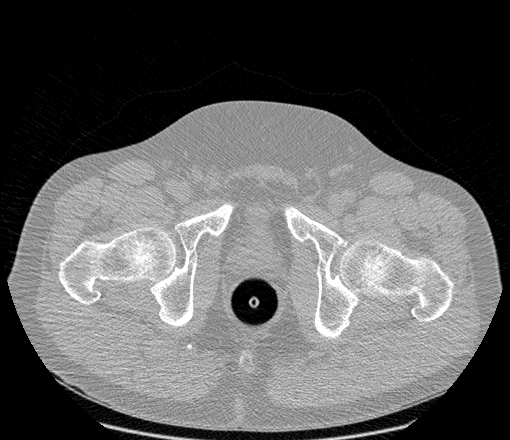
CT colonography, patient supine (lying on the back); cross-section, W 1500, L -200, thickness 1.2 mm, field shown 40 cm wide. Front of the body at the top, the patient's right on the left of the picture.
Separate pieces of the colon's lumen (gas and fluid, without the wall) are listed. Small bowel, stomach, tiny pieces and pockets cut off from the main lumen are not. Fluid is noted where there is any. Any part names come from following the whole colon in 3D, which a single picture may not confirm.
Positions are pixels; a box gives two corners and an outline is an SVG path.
Height: about 17 cm below the iliac crests. Colon lumen: one piece.
| Part | Side | Place | Width |
| --- | --- | --- | --- |
| rectum | near the midline | x1=232 y1=280 x2=276 y2=323 | 3.2 cm |